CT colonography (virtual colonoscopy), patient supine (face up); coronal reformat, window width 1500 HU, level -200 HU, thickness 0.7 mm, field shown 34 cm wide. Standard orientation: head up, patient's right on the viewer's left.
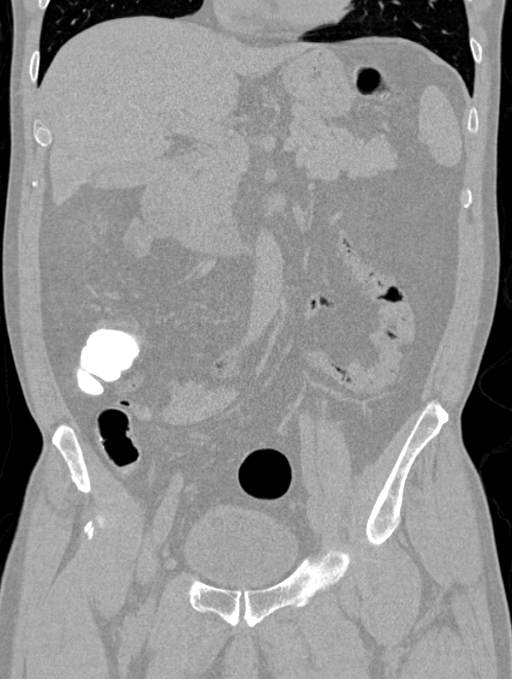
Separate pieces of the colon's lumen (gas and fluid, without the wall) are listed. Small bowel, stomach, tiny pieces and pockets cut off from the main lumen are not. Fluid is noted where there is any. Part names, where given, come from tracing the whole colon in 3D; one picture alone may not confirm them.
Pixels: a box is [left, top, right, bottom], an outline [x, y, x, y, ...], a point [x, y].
The open lumen of the colon shows in 4 places.
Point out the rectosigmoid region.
Near the midline, [239, 449, 290, 498], 3.2 cm wide.
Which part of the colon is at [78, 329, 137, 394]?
Cecum, 3.0 cm wide, fluid-filled, almost no gas, tagged bright, near 1410 HU.
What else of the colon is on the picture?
Sigmoid colon, on the patient's right, outline [110, 409, 119, 410, 127, 417, 127, 429, 124, 431, 124, 435, 136, 449, 137, 456, 131, 462, 125, 464, 137, 463, 134, 468, 117, 468, 116, 466, 119, 465, 106, 450, 104, 445, 106, 439, 101, 434, 99, 417, 101, 412], 1.8 cm wide, 5% of it is fluid, fluid at [116, 463, 137, 468].
Transverse colon near the splenic flexure, on the patient's left, [358, 69, 379, 93], 1.3 cm wide.